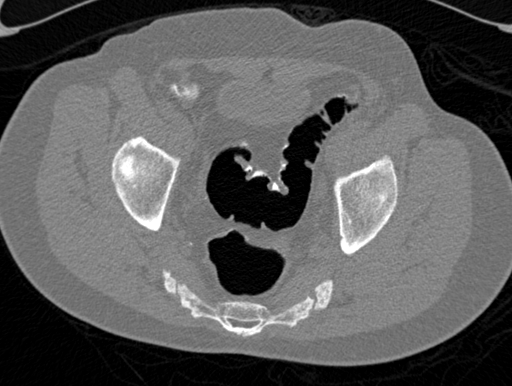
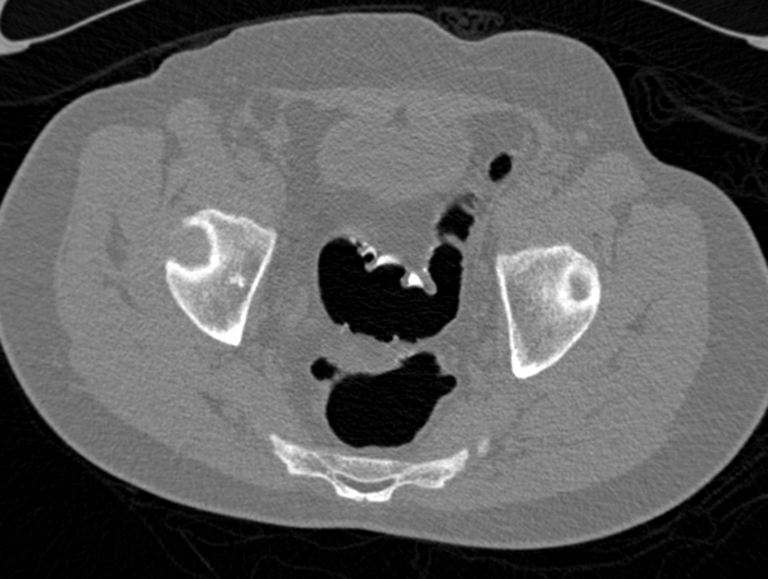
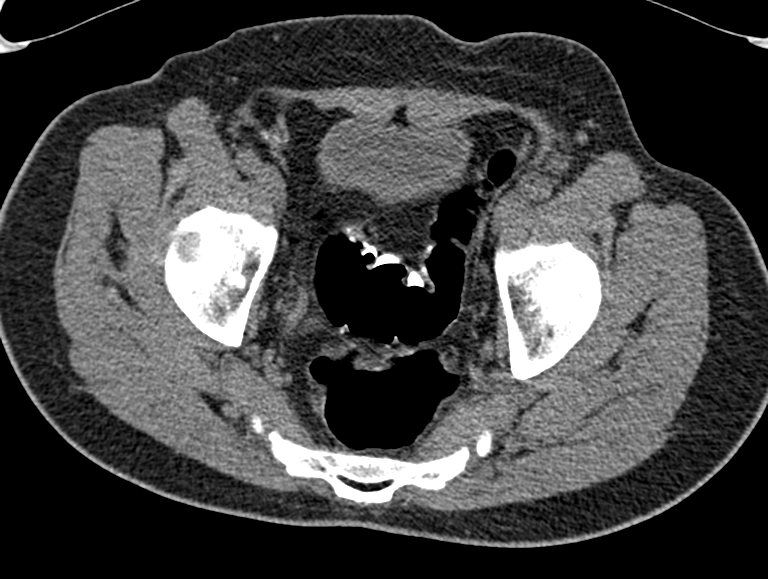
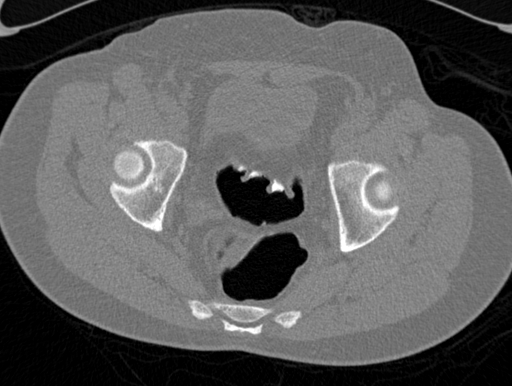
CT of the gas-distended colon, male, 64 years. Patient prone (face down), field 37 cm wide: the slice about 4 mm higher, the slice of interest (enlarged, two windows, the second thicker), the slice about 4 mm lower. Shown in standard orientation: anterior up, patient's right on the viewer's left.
Height: about 12 cm below the top of the iliac crests.
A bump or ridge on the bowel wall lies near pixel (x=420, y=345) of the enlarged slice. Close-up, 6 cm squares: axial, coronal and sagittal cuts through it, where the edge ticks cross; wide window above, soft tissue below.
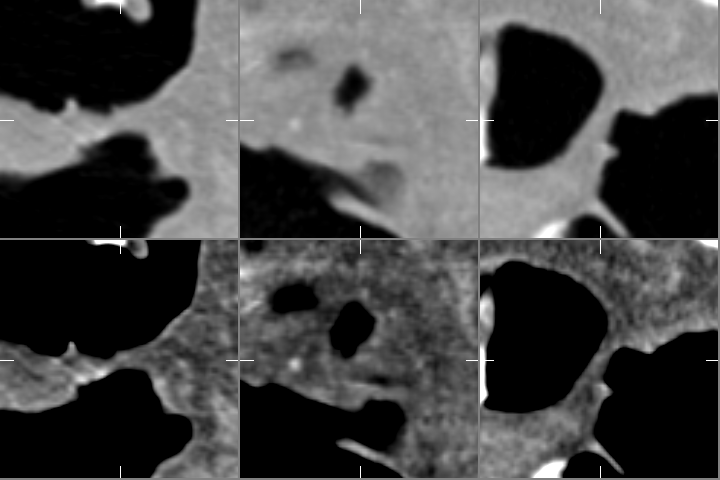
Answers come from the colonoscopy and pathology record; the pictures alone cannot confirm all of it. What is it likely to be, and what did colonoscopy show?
No polyp was recorded on CT colonography or optical colonoscopy, so a look-alike is likely.